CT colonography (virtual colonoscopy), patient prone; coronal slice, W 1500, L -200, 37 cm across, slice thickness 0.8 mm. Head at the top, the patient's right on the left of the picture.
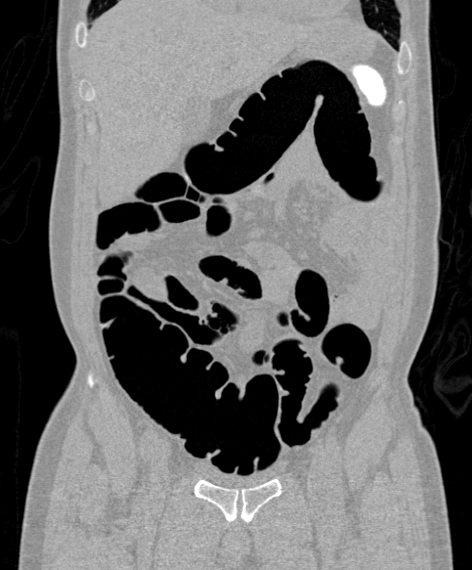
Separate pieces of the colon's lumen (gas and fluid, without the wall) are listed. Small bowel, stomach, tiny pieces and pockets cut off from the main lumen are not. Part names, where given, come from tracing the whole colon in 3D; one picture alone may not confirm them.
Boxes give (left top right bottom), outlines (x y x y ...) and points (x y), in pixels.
Colon lumen: 5 pieces.
1. Colon, on the patient's right: outline (114 296 150 312 160 331 166 324 177 327 187 342 182 363 193 348 211 356 206 370 214 362 225 368 227 379 214 391 216 400 230 383 240 401 253 378 272 378 277 392 272 430 279 444 274 461 258 469 256 455 251 473 239 474 238 465 225 472 211 460 220 448 194 455 180 432 169 431 131 397 116 377 110 360 115 355 108 354 103 335 117 317 101 321 101 304); 5.3 cm wide; no fluid.
2. Colon, across the midline: outline (313 60 332 65 354 90 360 107 356 113 363 114 367 123 367 155 374 161 375 180 379 183 374 197 353 197 325 166 314 133 324 99 319 92 304 127 265 172 232 192 211 193 198 188 186 170 189 151 204 143 213 144 215 151 223 151 217 140 226 132 238 135 230 125 236 119 244 120 239 112 245 101 255 93 265 100 261 89 269 79 282 78 283 71 298 69); 4.2 cm wide; gas-filled, no fluid.
3. Colon, on the patient's left: outline (284 341 297 341 298 348 305 352 302 356 308 357 311 364 295 420 302 424 328 387 334 388 336 403 327 412 327 417 310 430 305 442 290 446 282 439 279 429 282 397 288 396 290 392 283 388 276 377 283 376 286 371 273 367 272 361 274 348); 2.1 cm wide; no fluid.
4. Colon, on the patient's left: (323 324 370 378); 2.6 cm wide; filled with gas.
5. Colon, on the patient's left: outline (356 64 369 65 378 73 385 88 385 96 381 103 372 103 368 96 361 89 352 69); 1.8 cm wide; fluid-filled, almost no gas, contrast-tagged, about 880 HU.